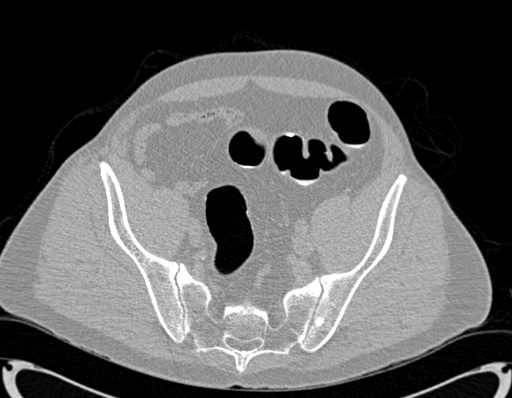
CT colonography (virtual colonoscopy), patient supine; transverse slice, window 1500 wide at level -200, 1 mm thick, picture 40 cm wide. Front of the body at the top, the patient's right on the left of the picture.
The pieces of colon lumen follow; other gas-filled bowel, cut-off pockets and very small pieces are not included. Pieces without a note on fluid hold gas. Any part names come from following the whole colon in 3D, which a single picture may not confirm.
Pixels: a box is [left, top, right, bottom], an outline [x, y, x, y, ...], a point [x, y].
The slice lies about 9 cm below the top of the iliac crests. The open lumen of the colon shows in 4 places.
| Part | Side | Place | Width | Content |
| --- | --- | --- | --- | --- |
| sigmoid colon | near the midline | [206, 186, 252, 273] | 3.1 cm | gas |
| sigmoid colon | near the midline | [229, 132, 263, 165] | 2.1 cm | gas-filled; some tagged residue lies along the wall |
| sigmoid colon | on the patient's left | outline [283, 136, 290, 138, 296, 136, 300, 139, 301, 155, 304, 159, 310, 156, 310, 140, 318, 140, 323, 144, 325, 150, 322, 153, 329, 162, 332, 163, 334, 157, 332, 145, 342, 152, 345, 159, 329, 169, 320, 167, 313, 182, 301, 184, 295, 181, 289, 168, 280, 169, 274, 159, 275, 144] | 2.1 cm | fluid fills about 5%, tagged (490 HU), up to 6 mm deep, fluid at [294, 177, 314, 184] |
| sigmoid colon | on the patient's left | [328, 101, 369, 143] | 2.6 cm | gas-filled; some tagged residue lies along the wall |